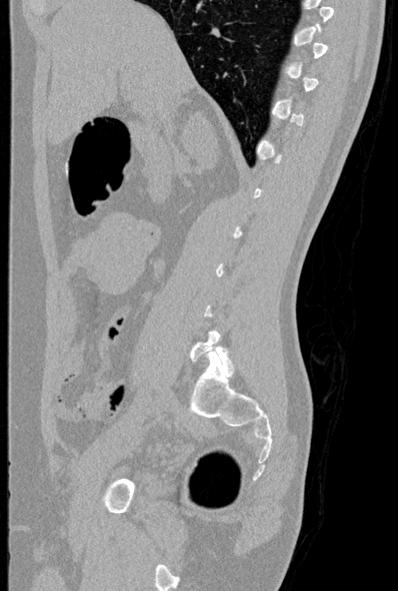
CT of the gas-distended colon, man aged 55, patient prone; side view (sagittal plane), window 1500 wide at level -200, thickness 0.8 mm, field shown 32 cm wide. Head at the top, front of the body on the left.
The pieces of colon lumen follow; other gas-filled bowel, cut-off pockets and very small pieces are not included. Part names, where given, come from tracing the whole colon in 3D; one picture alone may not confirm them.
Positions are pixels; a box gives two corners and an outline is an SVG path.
The plane lies 4 cm right of the midline. The open lumen of the colon shows in 2 places.
1. Transverse colon near the right colic (hepatic) flexure: x1=65 y1=117 x2=129 y2=215; 4.3 cm wide; almost all gas.
2. Rectum: x1=189 y1=453 x2=239 y2=507; 3.8 cm wide; gas only.